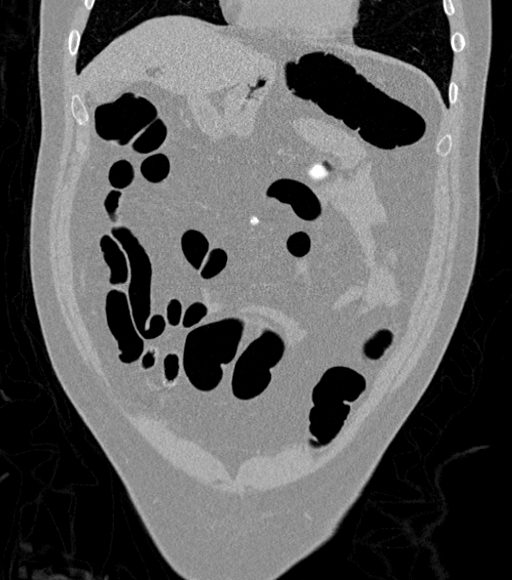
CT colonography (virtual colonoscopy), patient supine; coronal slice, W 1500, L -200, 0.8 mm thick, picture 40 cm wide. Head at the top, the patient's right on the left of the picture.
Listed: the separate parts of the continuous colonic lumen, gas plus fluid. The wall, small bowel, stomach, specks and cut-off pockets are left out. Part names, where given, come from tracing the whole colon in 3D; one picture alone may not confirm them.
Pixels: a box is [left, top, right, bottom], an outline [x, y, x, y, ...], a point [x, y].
Colon lumen: 7 pieces.
| Part | Side | Place | Width | Content |
| --- | --- | --- | --- | --- |
| right colic (hepatic) flexure | on the patient's right | [95, 93, 156, 143] | 3.0 cm | gas-filled, no fluid |
| right colic (hepatic) flexure | on the patient's right | outline [158, 119, 165, 127, 165, 135, 159, 146, 148, 152, 140, 152, 135, 150, 133, 146, 134, 142, 152, 123] | 1.6 cm | gas only |
| sigmoid colon | on the patient's right | [184, 319, 242, 389] | 3.3 cm | gas only |
| sigmoid colon | near the midline | outline [267, 331, 281, 340, 283, 345, 281, 356, 268, 369, 270, 378, 266, 386, 253, 397, 239, 398, 234, 394, 232, 384, 236, 363, 248, 346] | 2.8 cm | gas only |
| splenic flexure running into the transverse colon | on the patient's left | outline [315, 52, 340, 59, 367, 83, 414, 111, 423, 120, 422, 134, 405, 145, 381, 148, 364, 139, 359, 126, 351, 128, 341, 118, 324, 111, 316, 101, 295, 94, 297, 91, 287, 83, 286, 67, 290, 63, 297, 65, 302, 56] | 3.8 cm | gas-filled, no fluid |
| sigmoid colon | on the patient's left | outline [334, 367, 348, 368, 360, 375, 364, 380, 364, 388, 355, 399, 342, 401, 349, 408, 335, 435, 324, 444, 314, 445, 312, 441, 318, 444, 319, 440, 310, 430, 310, 413, 315, 406, 313, 390, 326, 371] | 2.6 cm | gas-filled, no fluid |
| sigmoid-descending junction | on the patient's left | [365, 331, 391, 358] | 1.4 cm | gas only |